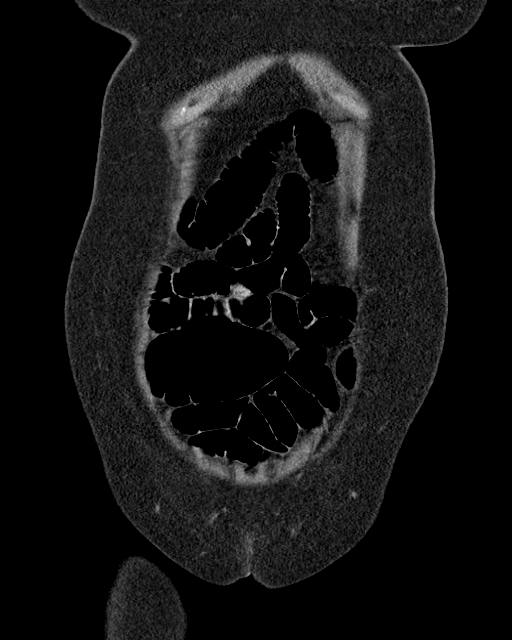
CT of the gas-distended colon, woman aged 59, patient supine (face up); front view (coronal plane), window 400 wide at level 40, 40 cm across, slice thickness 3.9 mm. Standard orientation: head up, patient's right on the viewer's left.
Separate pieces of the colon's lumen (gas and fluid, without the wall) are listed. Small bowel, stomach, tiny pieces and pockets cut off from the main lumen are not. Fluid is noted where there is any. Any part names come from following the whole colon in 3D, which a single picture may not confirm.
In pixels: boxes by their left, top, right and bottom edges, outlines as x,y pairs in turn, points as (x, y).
The open lumen of the colon shows in 4 places.
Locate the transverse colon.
Near the midline, outline (264,138,272,145,272,149,268,147,266,151,271,156,268,161,273,170,263,177,267,182,262,192,258,191,261,196,257,204,252,205,252,211,244,215,239,224,226,230,225,237,212,246,195,244,183,236,181,227,189,204,194,206,191,218,184,226,186,230,198,224,201,202,206,207,211,202,206,198,209,189,219,181,225,183,222,175,231,170,229,166,244,160,250,148), 3.1 cm wide; on the patient's left, outline (302,114,316,117,325,127,328,156,333,166,333,170,326,175,312,173,304,161,313,156,315,150,304,156,298,153,297,146,304,141,298,141,297,137,300,132,295,132,297,125,294,119), 1.9 cm wide.
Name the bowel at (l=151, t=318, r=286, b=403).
Cecum, 6.2 cm wide.
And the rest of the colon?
Sigmoid colon, on the patient's left, (l=340, t=356, r=353, b=383), 1.1 cm wide.